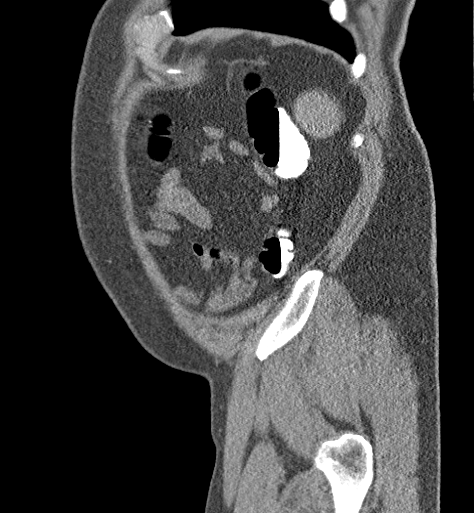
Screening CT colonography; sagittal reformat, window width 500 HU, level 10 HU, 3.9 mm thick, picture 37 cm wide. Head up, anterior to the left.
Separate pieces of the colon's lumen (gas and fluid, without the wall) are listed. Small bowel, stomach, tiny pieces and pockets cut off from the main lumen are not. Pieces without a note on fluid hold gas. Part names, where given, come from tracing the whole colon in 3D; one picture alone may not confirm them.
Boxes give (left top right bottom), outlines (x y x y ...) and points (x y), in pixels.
The fluid lies against the back wall of the bowel, so the patient is supine.
The plane lies 15 cm left of the midline. 4 separate pieces of colon lumen.
1. Transverse colon: (153 138 167 157); 0.8 cm wide.
2. Descending colon: (249 90 272 115); 1.4 cm wide.
3. Descending colon: (249 109 309 166); 3.1 cm wide; 55% of it is fluid, tagged (950 HU), up to 27 mm deep, fluid at (275 109 309 166).
4. Junction of the sigmoid and descending colon: (260 239 292 273); 1.7 cm wide; 45% of it is fluid, contrast-tagged, about 940 HU, up to 12 mm deep, fluid at (278 239 292 272).